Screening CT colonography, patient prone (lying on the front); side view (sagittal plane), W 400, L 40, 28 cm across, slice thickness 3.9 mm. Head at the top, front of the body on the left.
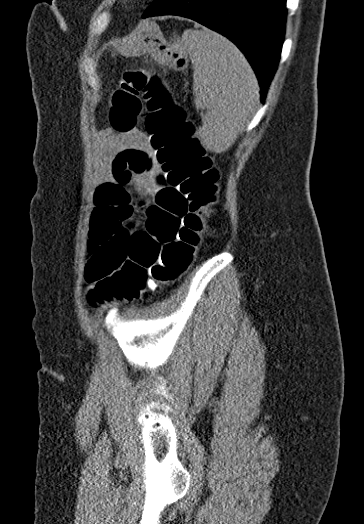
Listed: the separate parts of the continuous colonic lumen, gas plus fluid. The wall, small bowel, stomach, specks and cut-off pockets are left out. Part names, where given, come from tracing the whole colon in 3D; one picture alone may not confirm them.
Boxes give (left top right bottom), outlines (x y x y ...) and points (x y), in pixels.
The plane lies 10 cm left of the midline. 7 separate pieces of colon lumen.
Splenic flexure running into the transverse colon at (111 91 140 130): 1.6 cm wide, no fluid. Splenic flexure at (126 73 145 89): 0.9 cm wide, no fluid. Descending colon running into the splenic flexure at (146 80 158 95): 0.4 cm wide, no fluid. Descending colon near the splenic flexure at outline (159 94 163 94 182 115 182 122 190 126 188 137 195 139 203 151 198 158 209 160 210 165 202 168 199 174 204 175 211 170 216 173 210 184 214 187 210 198 194 210 191 210 191 204 195 200 189 198 194 191 181 189 181 185 192 176 187 175 172 183 168 175 174 169 165 170 163 166 169 161 160 161 158 157 158 151 166 145 155 146 152 142 156 133 149 131 147 119 166 106 150 105): 2.5 cm wide, gas-filled; some tagged residue lies along the wall. Descending colon near the sigmoid colon at outline (179 243 182 243 192 249 189 261 181 270 176 271 171 277 161 278 154 276 152 272 152 268 154 267 161 267 166 270 171 269 163 262 162 257 164 249 167 246 172 244 177 245): 1.8 cm wide, gas, with bright residue at its wall. Descending colon at (180 228 196 244): 0.9 cm wide, gas only. Descending colon at (184 214 200 228): 0.9 cm wide, filled with gas.